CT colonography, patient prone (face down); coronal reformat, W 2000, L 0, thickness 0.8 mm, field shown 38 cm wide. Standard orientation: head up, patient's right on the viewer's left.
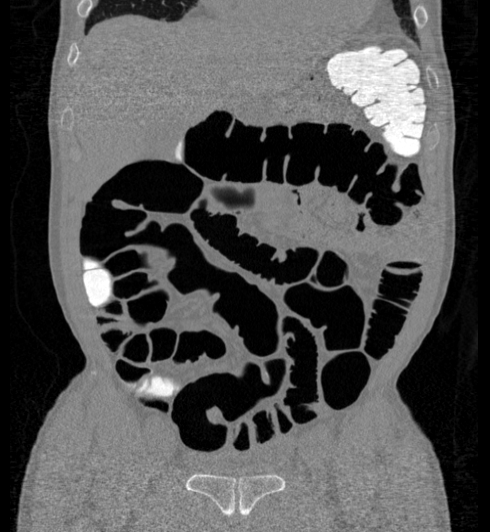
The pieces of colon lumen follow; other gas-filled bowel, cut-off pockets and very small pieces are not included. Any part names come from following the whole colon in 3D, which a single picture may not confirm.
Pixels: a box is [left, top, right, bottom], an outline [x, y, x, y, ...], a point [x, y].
The open lumen of the colon shows in 6 places.
1. Colonic loop, on the patient's right: outline [144, 161, 182, 165, 202, 186, 184, 212, 112, 198, 117, 210, 145, 214, 124, 236, 151, 222, 161, 232, 173, 224, 186, 228, 207, 263, 238, 274, 272, 302, 277, 316, 272, 352, 249, 350, 239, 325, 232, 327, 214, 310, 218, 291, 204, 286, 179, 291, 168, 276, 176, 256, 149, 242, 94, 258, 109, 275, 110, 295, 99, 306, 89, 302, 80, 241, 86, 206, 119, 171]; 3.9 cm wide; fluid fills about 10%, contrast-tagged, about 980 HU, fluid at [83, 255, 110, 306].
2. Colonic loop, on the patient's right: outline [278, 359, 283, 361, 284, 371, 273, 394, 260, 397, 231, 421, 215, 404, 204, 410, 209, 424, 226, 428, 224, 442, 219, 447, 203, 450, 184, 443, 172, 411, 174, 400, 187, 385, 215, 373, 229, 373, 240, 379, 249, 364, 258, 367, 265, 384, 268, 362]; 2.8 cm wide; a trace of fluid.
3. Colonic loop, across the midline: outline [215, 112, 231, 117, 226, 138, 235, 120, 261, 128, 261, 142, 275, 126, 286, 127, 289, 139, 292, 127, 303, 123, 323, 125, 323, 134, 333, 124, 349, 126, 352, 136, 361, 131, 369, 139, 363, 151, 378, 143, 386, 157, 375, 174, 395, 167, 394, 193, 404, 171, 416, 166, 418, 202, 395, 201, 398, 220, 377, 223, 367, 207, 373, 192, 360, 203, 349, 195, 357, 173, 344, 191, 319, 181, 318, 164, 310, 181, 293, 184, 286, 177, 288, 152, 282, 182, 267, 179, 266, 158, 258, 181, 228, 180, 226, 172, 219, 180, 202, 175, 185, 162, 185, 137]; 3.6 cm wide; filled with gas.
4. Colonic loop, on the patient's left: outline [302, 283, 328, 293, 346, 285, 350, 287, 361, 301, 363, 312, 357, 347, 328, 349, 324, 336, 328, 326, 325, 323, 314, 326, 309, 317, 291, 309, 285, 301, 285, 295, 290, 287]; 3.2 cm wide; no fluid.
5. Colonic loop, on the patient's left: [322, 352, 369, 408]; 3.3 cm wide; no fluid.
6. Colonic loop, on the patient's left: outline [372, 45, 384, 50, 402, 49, 418, 68, 419, 80, 415, 85, 422, 89, 425, 108, 420, 147, 411, 156, 394, 151, 382, 136, 383, 126, 371, 124, 365, 107, 331, 82, 327, 67, 333, 56]; 5.0 cm wide; fluid-filled, almost no gas, contrast-tagged, about 880 HU.